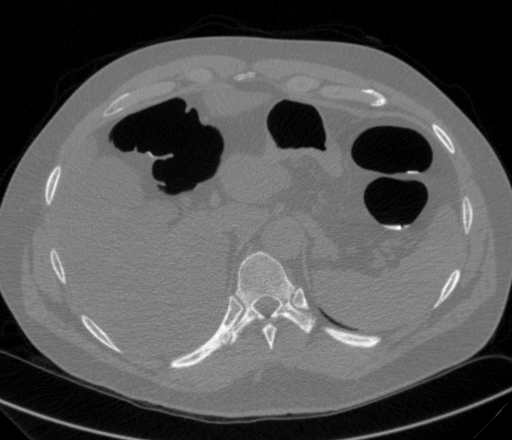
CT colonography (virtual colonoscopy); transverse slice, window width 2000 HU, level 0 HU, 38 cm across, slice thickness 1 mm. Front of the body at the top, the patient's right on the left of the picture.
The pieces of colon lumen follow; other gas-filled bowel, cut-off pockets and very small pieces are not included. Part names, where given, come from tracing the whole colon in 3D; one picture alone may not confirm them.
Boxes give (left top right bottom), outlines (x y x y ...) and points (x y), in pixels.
The fluid lies against the back wall of the bowel, so the patient is supine (face up).
The slice lies about 19 cm above the iliac crests. 3 separate pieces of colon lumen.
Transverse colon near the right colic (hepatic) flexure, on the patient's right, at outline (173 99 184 102 186 114 193 109 198 122 215 129 222 142 212 174 175 193 167 192 163 187 166 183 153 173 154 163 172 158 172 152 154 154 148 149 139 151 136 145 122 150 111 137 114 127 126 117): 3.7 cm wide, filled with gas. Left colic (splenic) flexure running into the transverse colon, on the patient's left, at (352 127 431 172): 3.4 cm wide, gas only. Descending colon near the left colic (splenic) flexure, on the patient's left, at (364 178 426 229): 3.5 cm wide, fluid fills about 5%, tagged bright, near 370 HU, up to 6 mm deep, fluid at (382 222 408 229).